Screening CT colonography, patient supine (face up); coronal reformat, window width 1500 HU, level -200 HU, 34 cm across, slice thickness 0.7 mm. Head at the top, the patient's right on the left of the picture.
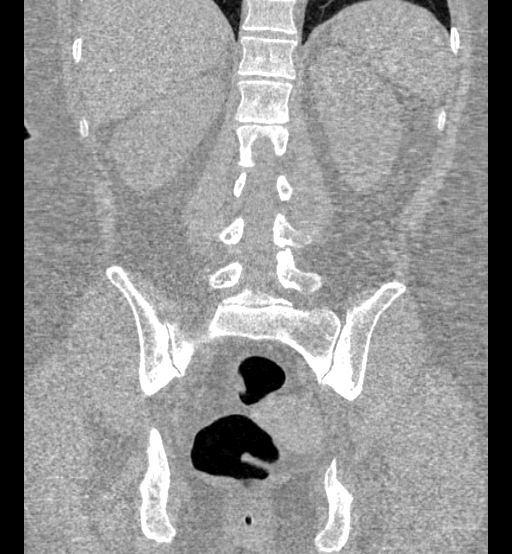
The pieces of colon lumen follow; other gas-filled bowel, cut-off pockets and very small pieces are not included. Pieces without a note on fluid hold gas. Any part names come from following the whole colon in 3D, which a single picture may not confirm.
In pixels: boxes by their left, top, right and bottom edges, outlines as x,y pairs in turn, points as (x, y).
Colon lumen: 2 pieces.
Rectum, near the midline, at (l=191, t=415, r=277, b=478): 3.2 cm wide. Sigmoid colon, near the midline, at (l=239, t=357, r=284, b=404): 2.3 cm wide.